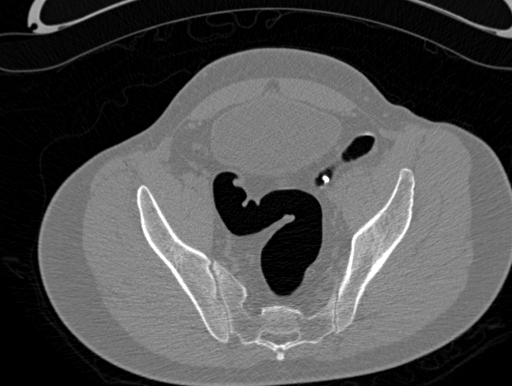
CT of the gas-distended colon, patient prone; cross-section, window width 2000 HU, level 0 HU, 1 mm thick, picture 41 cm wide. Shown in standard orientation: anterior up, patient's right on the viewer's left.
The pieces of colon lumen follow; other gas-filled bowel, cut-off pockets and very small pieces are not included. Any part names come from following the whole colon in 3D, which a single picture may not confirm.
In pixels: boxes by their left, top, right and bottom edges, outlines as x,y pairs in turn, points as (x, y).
The slice lies about 10 cm below the iliac crests. Colon lumen: 2 pieces.
| Part | Side | Place | Width | Content |
| --- | --- | --- | --- | --- |
| stretch from the rectum to the sigmoid colon | across the midline | outline (226,172,235,175,232,185,244,191,244,208,251,200,258,206,271,192,286,190,301,191,318,202,319,248,299,284,289,293,279,294,271,288,261,258,269,240,295,215,284,213,251,233,232,232,214,197,214,180) | 3.7 cm | gas-filled, no fluid |
| sigmoid colon | on the patient's left | outline (364,136,369,136,373,138,372,144,369,149,355,158,350,157,348,160,343,158,343,153,347,151,348,147,352,144,353,141,356,138) | 1.3 cm | filled with gas |